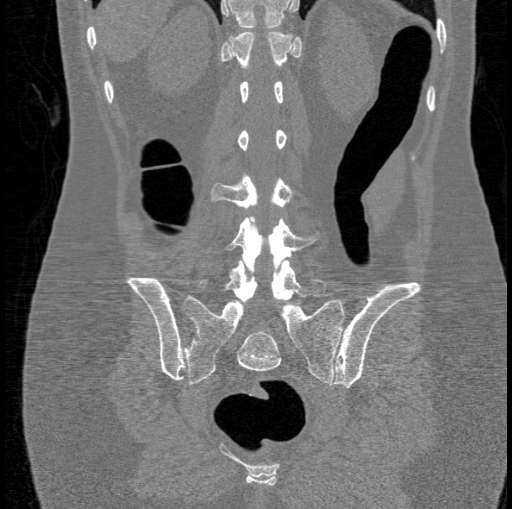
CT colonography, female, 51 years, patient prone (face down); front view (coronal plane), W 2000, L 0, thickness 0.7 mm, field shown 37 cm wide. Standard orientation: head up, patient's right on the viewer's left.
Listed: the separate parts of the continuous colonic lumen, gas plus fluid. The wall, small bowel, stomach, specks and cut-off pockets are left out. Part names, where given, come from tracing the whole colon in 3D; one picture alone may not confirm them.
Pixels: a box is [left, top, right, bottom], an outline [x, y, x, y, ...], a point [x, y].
4 separate pieces of colon lumen.
1. Hepatic flexure running into the ascending colon, on the patient's right: [141, 140, 180, 166]; 1.8 cm wide; gas only.
2. Ascending colon near the hepatic flexure, on the patient's right: [142, 166, 192, 224]; 3.4 cm wide; no fluid.
3. Rectosigmoid region, near the midline: [214, 381, 304, 448]; 3.4 cm wide; gas only.
4. Descending colon near the left colic (splenic) flexure, on the patient's left: outline [411, 26, 423, 29, 429, 36, 427, 70, 419, 84, 409, 127, 360, 194, 367, 226, 367, 260, 356, 263, 347, 253, 336, 214, 338, 169, 348, 144, 379, 96, 382, 69, 394, 37]; 3.1 cm wide; no fluid.